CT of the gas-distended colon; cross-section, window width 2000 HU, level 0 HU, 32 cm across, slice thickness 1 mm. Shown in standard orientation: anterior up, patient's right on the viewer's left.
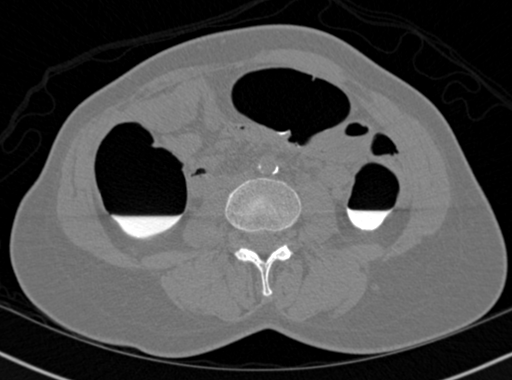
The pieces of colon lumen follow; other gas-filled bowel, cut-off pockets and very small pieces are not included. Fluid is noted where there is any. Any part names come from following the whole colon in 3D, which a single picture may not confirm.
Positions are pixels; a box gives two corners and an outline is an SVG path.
The fluid lies against the back wall of the bowel, so the patient is supine (face up).
Level: about 4 cm above the top of the iliac crests. 3 separate pieces of colon lumen.
Ascending colon, on the patient's right, at x1=95 y1=123 x2=185 y2=238: 5.2 cm wide, fluid fills about 15%, tagged (930 HU), up to 17 mm deep, fluid at x1=110 y1=212 x2=183 y2=238. Transverse colon, near the midline, at x1=232 y1=68 x2=349 y2=144: 3.8 cm wide. Descending colon, on the patient's left, at x1=347 y1=164 x2=398 y2=230: 2.7 cm wide, fluid fills about 30%, tagged (1070 HU), up to 16 mm deep, fluid at x1=347 y1=206 x2=390 y2=230.